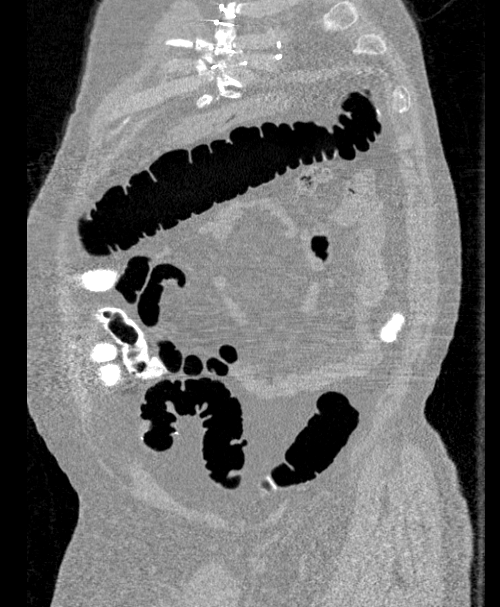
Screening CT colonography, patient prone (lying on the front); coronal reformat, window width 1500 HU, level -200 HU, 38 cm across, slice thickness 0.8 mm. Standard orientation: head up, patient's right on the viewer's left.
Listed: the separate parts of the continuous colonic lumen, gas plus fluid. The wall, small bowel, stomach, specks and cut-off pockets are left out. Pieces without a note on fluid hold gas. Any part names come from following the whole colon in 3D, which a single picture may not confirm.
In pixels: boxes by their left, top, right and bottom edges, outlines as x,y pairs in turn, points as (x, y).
Colon lumen: 6 pieces.
| Part | Side | Place | Width | Content |
| --- | --- | --- | --- | --- |
| transverse colon | across the midline | outline (352,93,368,100,380,126,372,141,365,138,367,149,352,144,352,159,338,148,331,159,321,154,317,161,312,155,306,164,300,156,294,168,288,164,266,182,213,200,170,227,160,222,154,234,143,232,125,249,107,244,108,253,92,253,85,247,80,221,93,220,92,210,111,188,119,186,127,195,136,174,146,171,157,183,150,167,163,154,185,150,191,165,194,148,206,145,212,153,214,141,232,145,231,132,239,127,256,127,263,138,265,123,294,130,296,122,312,122,332,135,335,125,345,128,341,115,352,119,342,106) | 3.9 cm | almost all gas |
| cecum | on the patient's right | (l=82, t=327, r=96, b=341) | 0.9 cm | fluid-filled, almost no gas, untagged (90 HU) |
| cecum | on the patient's right | outline (98,342,111,342,116,347,121,347,123,350,123,353,117,352,115,357,108,361,109,363,117,364,119,367,119,378,113,385,106,386,102,384,99,379,98,369,104,363,90,361,91,349) | 1.6 cm | fluid-filled, almost no gas, tagged (1470 HU) |
| sigmoid colon | near the midline | outline (203,378,221,383,239,404,242,430,239,438,228,443,240,444,245,440,245,444,240,448,241,467,231,468,225,477,237,478,232,487,212,478,212,470,206,466,203,448,209,429,203,422,213,415,200,416,209,405,206,401,200,407,195,404,193,414,180,414,173,402,166,399,164,410,175,417,169,423,174,430,168,434,170,445,156,450,144,440,153,427,152,421,141,415,142,405,147,404,147,391,164,381,178,381,183,392,185,381) | 2.4 cm | gas |
| sigmoid colon | on the patient's left | outline (328,392,339,393,347,399,357,412,355,427,332,461,319,473,313,471,313,478,278,484,272,472,283,464,291,471,295,470,286,459,286,453,308,426,309,420,315,414,321,414,317,402) | 3.2 cm | gas-filled; some tagged residue lies along the wall |
| descending colon near the sigmoid colon | on the patient's left | outline (393,314,402,315,404,320,400,326,400,329,396,333,396,338,392,341,386,341,382,339,380,336,381,329,392,317) | 1.2 cm | filled with fluid, tagged bright, near 1100 HU |